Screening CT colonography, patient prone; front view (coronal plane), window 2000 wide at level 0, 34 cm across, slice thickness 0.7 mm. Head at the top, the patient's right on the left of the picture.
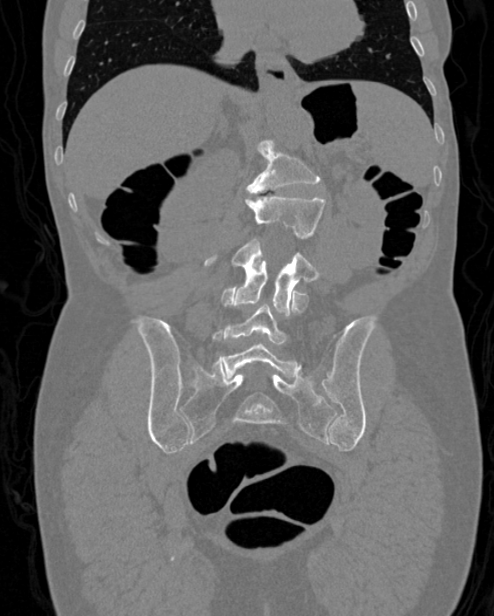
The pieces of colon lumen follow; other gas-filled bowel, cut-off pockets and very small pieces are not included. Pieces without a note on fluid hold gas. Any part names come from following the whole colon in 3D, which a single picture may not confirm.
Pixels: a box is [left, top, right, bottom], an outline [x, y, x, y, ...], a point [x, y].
Colon lumen: 8 pieces.
Ascending colon near the hepatic flexure, on the patient's right, at outline [157, 164, 163, 167, 173, 183, 160, 201, 158, 222, 152, 224, 156, 232, 155, 243, 151, 246, 155, 264, 149, 267, 151, 270, 139, 272, 127, 264, 123, 254, 123, 245, 138, 246, 139, 242, 112, 237, 104, 229, 102, 215, 113, 192, 118, 189, 133, 192, 129, 186, 122, 185, 127, 178]: 3.2 cm wide. Hepatic flexure, on the patient's right, at [165, 156, 189, 176]: 1.2 cm wide. Sigmoid colon near the rectum, near the midline, at outline [225, 444, 262, 445, 281, 453, 284, 460, 273, 469, 251, 477, 245, 473, 217, 511, 201, 513, 189, 496, 190, 474, 204, 460, 207, 460, 209, 470, 215, 473, 217, 464, 214, 454]: 2.6 cm wide. Rectum, near the midline, at [226, 516, 303, 547]: 2.0 cm wide. Rectum near the sigmoid colon at outline [294, 466, 318, 468, 332, 482, 330, 503, 319, 519, 309, 524, 275, 508, 231, 511, 232, 501, 243, 488]: 3.7 cm wide. Descending colon near the splenic flexure, on the patient's left, at [365, 166, 379, 179]: 0.6 cm wide. Descending colon near the splenic flexure, on the patient's left, at outline [386, 172, 392, 173, 394, 176, 400, 179, 402, 182, 410, 185, 412, 188, 395, 193, 394, 195, 385, 198, 381, 198, 373, 183]: 1.5 cm wide. Descending colon, on the patient's left, at outline [413, 192, 420, 196, 421, 204, 413, 211, 419, 217, 417, 224, 405, 228, 407, 232, 414, 234, 412, 246, 407, 254, 393, 256, 393, 260, 400, 261, 396, 267, 383, 265, 380, 258, 387, 257, 382, 250, 384, 233, 390, 230, 390, 227, 385, 224, 388, 216, 385, 207, 391, 201, 403, 198]: 1.8 cm wide.